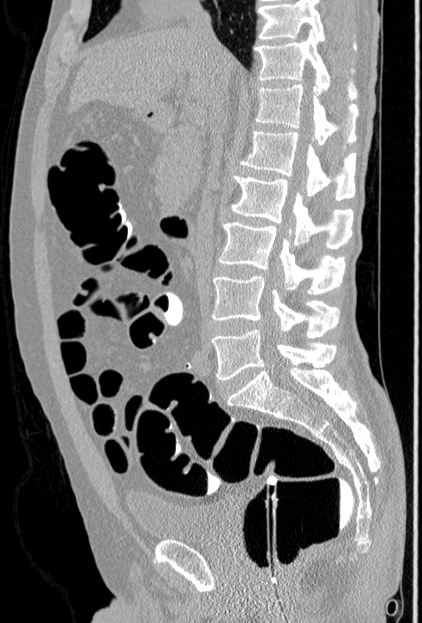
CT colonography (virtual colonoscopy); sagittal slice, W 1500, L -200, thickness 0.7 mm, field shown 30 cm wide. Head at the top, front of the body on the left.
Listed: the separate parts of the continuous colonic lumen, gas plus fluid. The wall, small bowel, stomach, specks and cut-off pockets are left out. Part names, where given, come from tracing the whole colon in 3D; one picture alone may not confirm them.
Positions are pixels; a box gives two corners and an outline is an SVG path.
Position: supine (face up), as the fluid layers on the posterior side.
The plane lies 1 cm right of the midline. 7 separate pieces of colon lumen.
1. Transverse colon: outline M85 142L100 148L114 173L113 182L98 183V190L101 193L111 189L116 193L131 224L129 236L113 257L98 264L88 261L83 254L97 243L76 244L71 238L72 231L59 217L48 187L52 167L65 171L66 166L61 164L64 154L69 150H89V146L79 144Z; 3.7 cm wide; a little fluid, contrast-tagged, about 900 HU, fluid at x1=116 y1=202 x2=131 y2=231.
2. Sigmoid colon: outline M146 411L159 412L168 420V427L163 431L173 433L179 444L178 452L173 453L169 460L174 461L180 454L188 458L181 474L187 475L193 463H196L218 479L215 490L209 494L191 495L167 489L149 476L142 465L144 452L139 450L137 440L139 419Z; 2.2 cm wide; fluid fills about 5%, tagged bright, near 1340 HU, up to 11 mm deep, fluid at x1=174 y1=443 x2=179 y2=452 and x1=205 y1=473 x2=219 y2=494.
3. Sigmoid colon: outline M180 373L192 375V384L202 383L208 393L207 403L215 402L229 416V421L206 459L197 452L191 435L182 433L172 414L178 400L172 399L166 408L150 400L154 386L162 378Z; 2.7 cm wide; gas only.
4. Sigmoid colon near the rectum: outline M238 422L254 425L256 436L249 456L247 475L238 481H228L225 478L224 480L213 467V463L214 458L224 447L233 426Z; 2.4 cm wide; filled with gas.
5. Rectum: x1=243 y1=486 x2=267 y2=566; 1.6 cm wide; gas-filled, no fluid.
6. Rectosigmoid region: x1=254 y1=428 x2=333 y2=477; 2.8 cm wide; no fluid.
7. Rectum: x1=277 y1=478 x2=353 y2=563; 4.4 cm wide; 15% of it is fluid, contrast-tagged, about 1130 HU, up to 12 mm deep, fluid at x1=337 y1=479 x2=353 y2=533.